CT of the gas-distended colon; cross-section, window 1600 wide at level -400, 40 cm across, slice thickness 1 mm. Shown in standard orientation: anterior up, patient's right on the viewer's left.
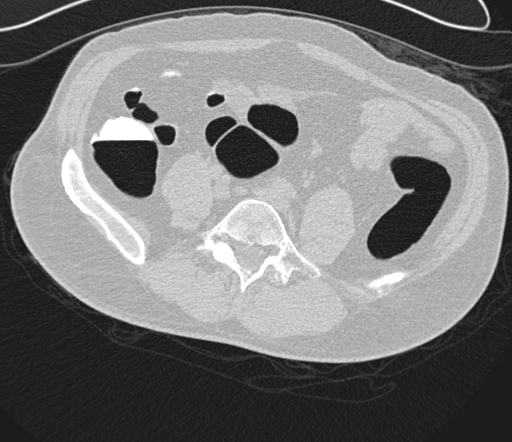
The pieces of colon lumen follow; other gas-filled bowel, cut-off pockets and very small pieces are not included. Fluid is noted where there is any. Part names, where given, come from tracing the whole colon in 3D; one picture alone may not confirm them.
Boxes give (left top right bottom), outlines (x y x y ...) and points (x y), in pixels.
The fluid lies against the front wall of the bowel, so the patient is prone (face down).
The slice lies about 1 cm below the top of the iliac crests. Colon lumen: 4 pieces.
1. Cecum, on the patient's right: (92 118 157 196); 4.6 cm wide; fluid fills about 30%, tagged (760 HU), up to 20 mm deep, fluid at (92 118 152 143).
2. Sigmoid colon, near the midline: (216 126 277 177); 3.6 cm wide.
3. Sigmoid colon, near the midline: (248 105 297 144); 2.4 cm wide.
4. Junction of the sigmoid and descending colon, on the patient's left: outline (398 157 417 157 437 163 449 177 449 188 419 238 403 251 382 258 370 251 369 234 404 195 415 191 397 182 391 164); 3.2 cm wide.